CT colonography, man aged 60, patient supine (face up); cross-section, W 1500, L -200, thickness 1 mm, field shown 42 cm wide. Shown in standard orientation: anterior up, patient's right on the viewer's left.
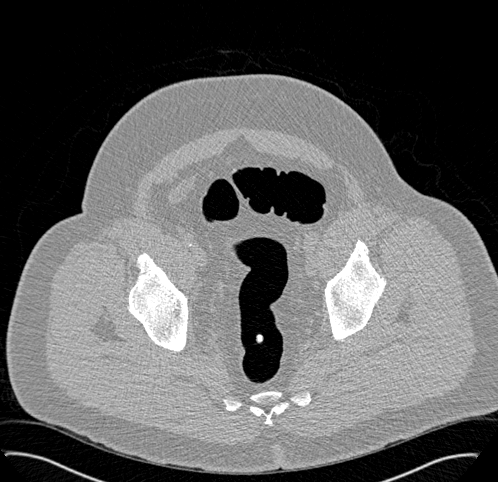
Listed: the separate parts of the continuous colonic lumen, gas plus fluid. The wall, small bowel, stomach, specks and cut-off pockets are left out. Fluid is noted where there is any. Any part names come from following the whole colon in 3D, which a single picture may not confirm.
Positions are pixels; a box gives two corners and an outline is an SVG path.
The slice lies about 12 cm below the top of the iliac crests. The open lumen of the colon shows in 3 places.
| Part | Side | Place | Width | Content |
| --- | --- | --- | --- | --- |
| sigmoid colon | near the midline | x1=203 y1=179 x2=238 y2=220 | 2.7 cm | gas |
| sigmoid colon | on the patient's left | x1=233 y1=168 x2=325 y2=223 | 3.5 cm | gas |
| rectum near the sigmoid colon | near the midline | x1=236 y1=238 x2=287 y2=381 | 3.1 cm | gas-filled; some tagged residue lies along the wall |
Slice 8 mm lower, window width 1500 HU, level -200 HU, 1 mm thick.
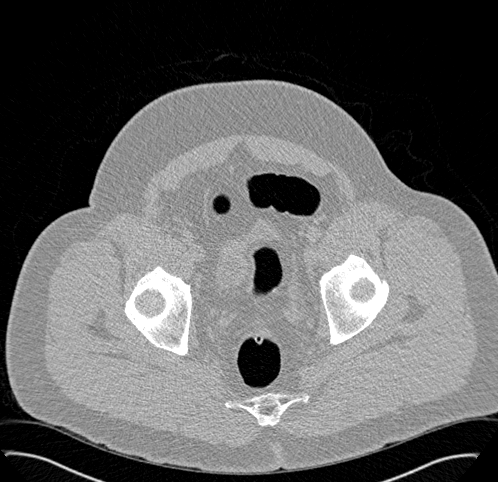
Colon lumen: 4 pieces.
| Part | Side | Place | Width |
| --- | --- | --- | --- |
| sigmoid colon | on the patient's right | x1=214 y1=196 x2=229 y2=213 | 1.1 cm |
| rectum | near the midline | x1=238 y1=339 x2=279 y2=386 | 3.3 cm |
| sigmoid colon | on the patient's left | x1=248 y1=174 x2=319 y2=214 | 2.9 cm |
| upper rectum or lowest sigmoid colon | near the midline | x1=254 y1=248 x2=281 y2=291 | 2.1 cm |
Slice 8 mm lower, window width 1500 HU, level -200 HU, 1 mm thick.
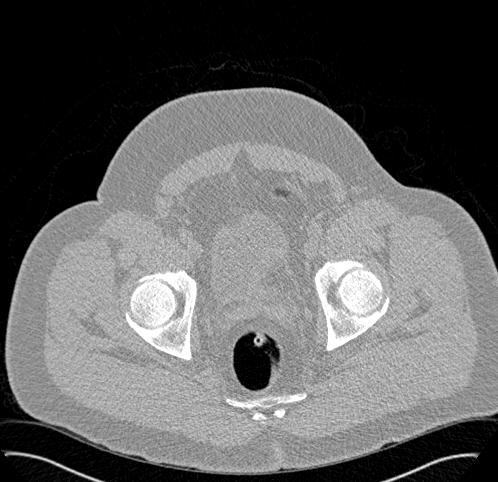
One piece of colon lumen.
| Part | Side | Place | Width |
| --- | --- | --- | --- |
| rectum | near the midline | x1=234 y1=333 x2=278 y2=389 | 2.9 cm |